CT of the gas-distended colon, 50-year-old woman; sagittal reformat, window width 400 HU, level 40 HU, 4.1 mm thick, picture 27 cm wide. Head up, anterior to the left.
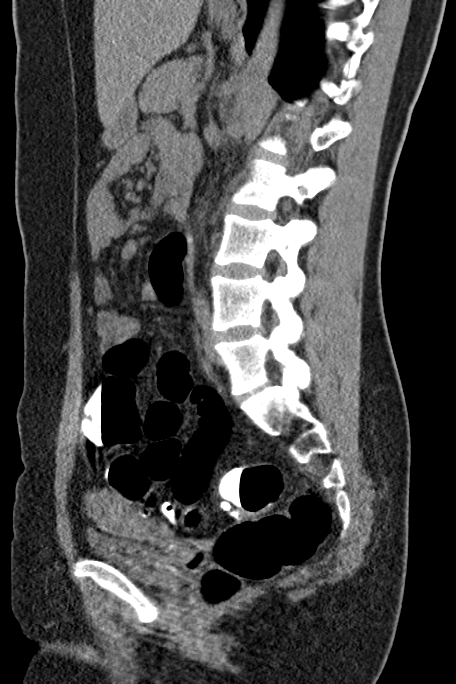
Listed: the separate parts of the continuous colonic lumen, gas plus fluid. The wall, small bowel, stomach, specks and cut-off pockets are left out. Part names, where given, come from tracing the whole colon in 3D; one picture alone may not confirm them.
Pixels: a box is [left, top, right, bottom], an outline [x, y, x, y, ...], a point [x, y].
The fluid lies against the anterior wall of the bowel, so the patient is prone.
The plane lies 1 cm left of the midline. Colon lumen: 5 pieces.
Transverse colon at [82, 378, 138, 444]: 2.5 cm wide, fluid fills about 30%, tagged (840 HU), up to 13 mm deep, fluid at [82, 384, 103, 444]. Sigmoid colon at [110, 457, 146, 497]: 1.8 cm wide, no fluid. Rectum at [206, 573, 235, 597]: 1.3 cm wide, no fluid. Rectum near the sigmoid colon at outline [303, 498, 323, 505, 329, 516, 322, 537, 313, 543, 314, 548, 307, 556, 293, 563, 280, 560, 277, 570, 264, 577, 249, 577, 222, 563, 217, 550, 229, 531, 275, 516, 292, 522, 295, 518, 292, 507]: 3.1 cm wide, no fluid. Sigmoid colon at [220, 467, 281, 508]: 2.2 cm wide, about 30% fluid, tagged bright, near 1190 HU, up to 13 mm deep, fluid at [220, 471, 241, 503].